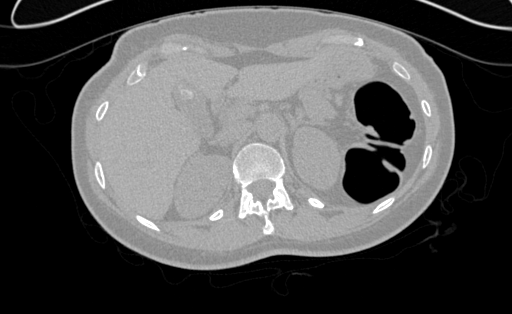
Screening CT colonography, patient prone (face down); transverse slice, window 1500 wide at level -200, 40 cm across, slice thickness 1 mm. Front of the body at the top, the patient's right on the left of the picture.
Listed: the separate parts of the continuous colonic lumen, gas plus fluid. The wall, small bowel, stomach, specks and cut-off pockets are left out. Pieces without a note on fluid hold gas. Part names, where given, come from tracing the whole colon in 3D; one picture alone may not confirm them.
Positions are pixels; a box gives two corners and an outline is an SVG path.
Level: about 14 cm above the iliac crests. Colon lumen: 2 pieces.
| Part | Side | Place | Width |
| --- | --- | --- | --- |
| descending colon running into the splenic flexure | on the patient's left | x1=343 y1=144 x2=404 y2=202 | 3.4 cm |
| splenic flexure | on the patient's left | x1=354 y1=82 x2=414 y2=144 | 3.4 cm |
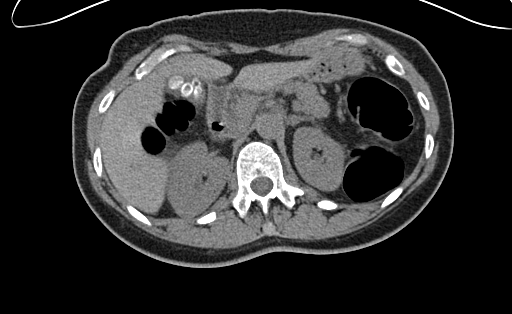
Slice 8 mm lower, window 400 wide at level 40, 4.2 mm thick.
The open lumen of the colon shows in 5 places.
| Part | Side | Place | Width |
| --- | --- | --- | --- |
| hepatic flexure | on the patient's right | x1=145 y1=131 x2=163 y2=149 | 1.3 cm |
| hepatic flexure | on the patient's right | x1=159 y1=119 x2=170 y2=131 | 0.6 cm |
| hepatic flexure | on the patient's right | outline M168 104H171L184 118L187 123L185 126L182 128L178 127L168 118L166 115V107Z | 1.0 cm |
| descending colon near the splenic flexure | on the patient's left | x1=344 y1=150 x2=394 y2=199 | 2.9 cm |
| splenic flexure running into the transverse colon | on the patient's left | outline M367 79L380 81L401 95L405 102V110L411 117V120L405 124L409 129L406 134L390 137L380 129L362 124L364 108L358 102L351 106L349 97L354 86Z | 3.2 cm |
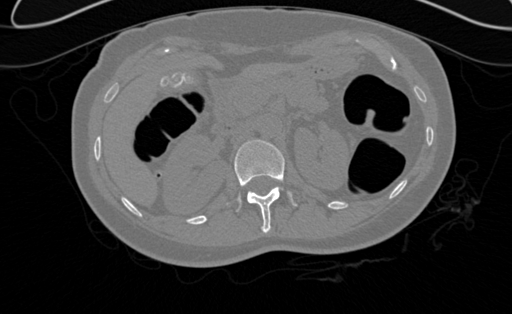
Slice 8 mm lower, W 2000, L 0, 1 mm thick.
The open lumen of the colon shows in 4 places.
| Part | Side | Place | Width |
| --- | --- | --- | --- |
| hepatic flexure | on the patient's right | outline M168 98L181 102L195 119L174 137L161 129L168 140L164 150L157 156L149 154V160H144L138 156L134 148L137 127L146 116L150 117V113L158 103Z | 2.5 cm |
| hepatic flexure | on the patient's right | x1=183 y1=93 x2=202 y2=111 | 0.9 cm |
| splenic flexure running into the transverse colon | on the patient's left | x1=344 y1=75 x2=408 y2=130 | 2.6 cm |
| descending colon near the splenic flexure | on the patient's left | x1=349 y1=139 x2=404 y2=192 | 3.6 cm |